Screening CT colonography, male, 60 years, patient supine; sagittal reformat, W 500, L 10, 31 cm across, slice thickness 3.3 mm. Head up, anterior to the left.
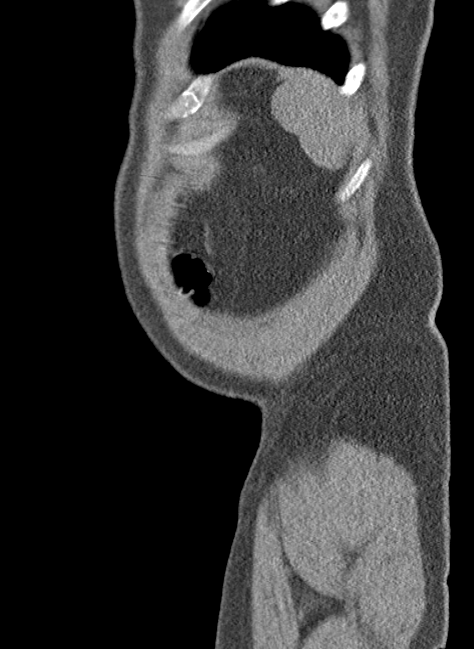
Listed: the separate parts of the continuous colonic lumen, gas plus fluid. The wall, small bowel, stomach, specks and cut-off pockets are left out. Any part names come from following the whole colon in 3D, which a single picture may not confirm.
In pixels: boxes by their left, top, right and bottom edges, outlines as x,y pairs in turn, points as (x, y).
The plane lies 14 cm left of the midline. Colon lumen: one piece.
1. Colon: outline (181,258,185,258,187,261,198,261,201,265,201,269,208,275,208,281,200,290,202,293,199,293,196,288,188,285,186,281,182,281,180,279,179,267,176,265,176,263); 1.4 cm wide; no fluid.